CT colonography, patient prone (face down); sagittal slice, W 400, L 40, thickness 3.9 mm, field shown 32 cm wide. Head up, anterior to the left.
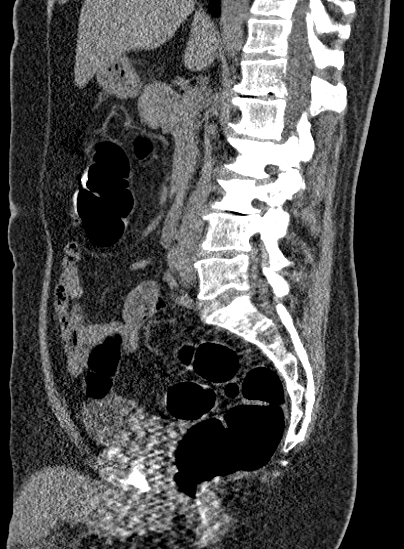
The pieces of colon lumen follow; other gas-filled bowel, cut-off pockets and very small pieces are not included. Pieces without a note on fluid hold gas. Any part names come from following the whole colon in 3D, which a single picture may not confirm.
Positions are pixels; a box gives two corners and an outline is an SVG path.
The plane lies in the midline. Colon lumen: 8 pieces.
1. Transverse colon: outline M106 145L116 147L125 158L127 171L119 178L126 181L121 188L129 192L132 202L124 214L115 213L122 227L119 237L110 244L100 245L90 239L85 222L75 209L74 195L85 191L96 199L103 197L97 190L83 185L82 177L87 169L99 162L97 156L101 147Z; 2.6 cm wide; about 5% fluid, tagged bright, near 270 HU, up to 6 mm deep, fluid at x1=82 y1=169 x2=89 y2=186 and x1=74 y1=193 x2=79 y2=205.
2. Sigmoid colon: x1=88 y1=374 x2=109 y2=394; 1.4 cm wide.
3. Sigmoid colon: outline M109 339H111L115 343L118 356L111 372L107 374L91 368L90 358L97 349L100 347H105Z; 1.9 cm wide.
4. Sigmoid colon: x1=168 y1=383 x2=210 y2=418; 2.7 cm wide.
5. Rectum: outline M240 407L279 410L282 427L272 453L252 469L238 467L198 481L199 475L194 474L191 495L177 477L182 471L178 455L183 440L190 430L211 419L227 431L231 428L227 415Z; 3.8 cm wide.
6. Sigmoid colon: x1=196 y1=344 x2=236 y2=381; 2.7 cm wide.
7. Upper rectum or lowest sigmoid colon: x1=226 y1=384 x2=237 y2=395; 0.7 cm wide.
8. Upper rectum or lowest sigmoid colon: x1=244 y1=368 x2=282 y2=402; 2.2 cm wide.